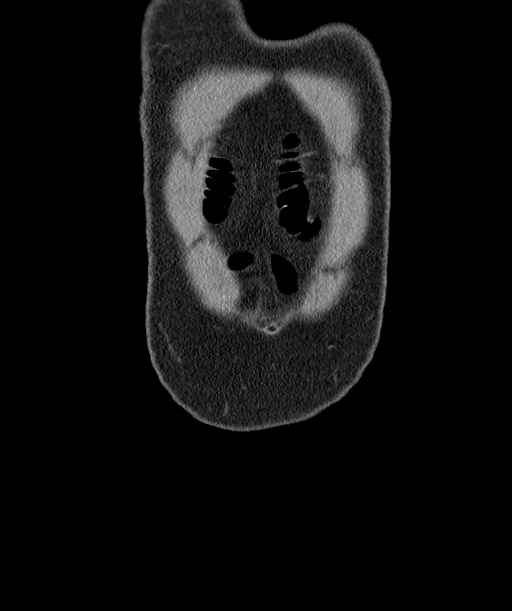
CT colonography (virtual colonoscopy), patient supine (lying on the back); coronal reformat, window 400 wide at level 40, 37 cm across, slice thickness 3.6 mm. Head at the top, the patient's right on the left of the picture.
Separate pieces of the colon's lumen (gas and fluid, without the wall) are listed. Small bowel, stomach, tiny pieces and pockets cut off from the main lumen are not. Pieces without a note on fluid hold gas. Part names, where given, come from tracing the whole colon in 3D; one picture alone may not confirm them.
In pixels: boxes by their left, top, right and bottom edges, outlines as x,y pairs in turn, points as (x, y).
Colon lumen: 4 pieces.
Transverse colon, on the patient's right, at (l=207, t=200, r=224, b=219): 1.0 cm wide. Transverse colon, near the midline, at (l=208, t=193, r=227, b=204): 0.6 cm wide. Transverse colon, near the midline, at (l=210, t=179, r=232, b=193): 0.7 cm wide. Transverse colon, on the patient's left, at (l=281, t=191, r=303, b=228): 1.3 cm wide.